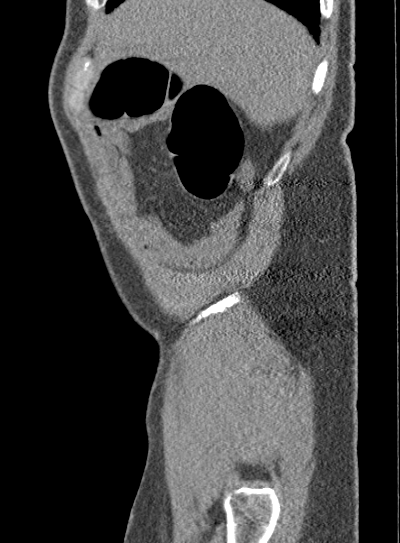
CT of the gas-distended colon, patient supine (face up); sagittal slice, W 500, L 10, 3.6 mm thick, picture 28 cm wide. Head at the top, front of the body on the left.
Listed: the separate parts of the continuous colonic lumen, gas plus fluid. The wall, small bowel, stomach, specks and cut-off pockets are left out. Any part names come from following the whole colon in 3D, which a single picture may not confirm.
Pixels: a box is [left, top, right, bottom], an outline [x, y, x, y, ...], a point [x, y].
The plane lies 13 cm right of the midline. The open lumen of the colon shows in 2 places.
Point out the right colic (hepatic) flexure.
[93, 59, 167, 117], 3.7 cm wide, gas-filled, no fluid.
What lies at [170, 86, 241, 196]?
Cecum near the ascending colon, 4.6 cm wide, no fluid.